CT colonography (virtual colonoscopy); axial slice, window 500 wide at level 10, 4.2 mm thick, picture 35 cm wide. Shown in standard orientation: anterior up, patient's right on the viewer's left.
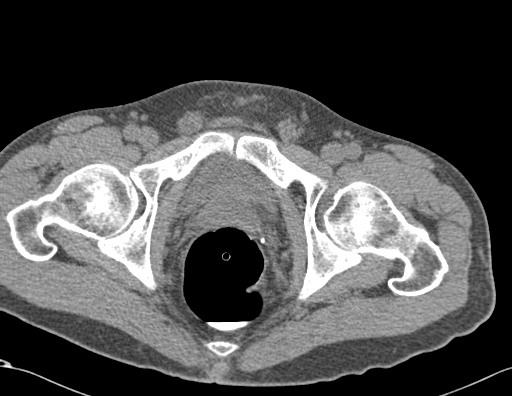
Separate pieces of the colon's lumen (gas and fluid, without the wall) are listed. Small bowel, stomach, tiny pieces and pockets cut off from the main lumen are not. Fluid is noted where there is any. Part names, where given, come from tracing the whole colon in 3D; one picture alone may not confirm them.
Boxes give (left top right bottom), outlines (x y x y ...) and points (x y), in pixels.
Position: supine (face up), as the fluid layers on the back side.
Level: about 15 cm below the top of the iliac crests. Colon lumen: one piece.
Rectum, near the midline, at (185 229 262 329): 4.4 cm wide, fluid fills about 5%, tagged bright, near 840 HU, up to 7 mm deep, fluid at (208 319 248 329).
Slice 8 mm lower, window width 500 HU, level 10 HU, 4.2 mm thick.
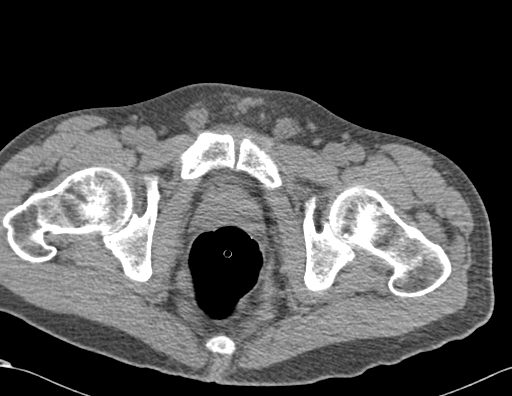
One piece of colon lumen.
Rectum, near the midline, at (191 228 260 315): 4.4 cm wide.
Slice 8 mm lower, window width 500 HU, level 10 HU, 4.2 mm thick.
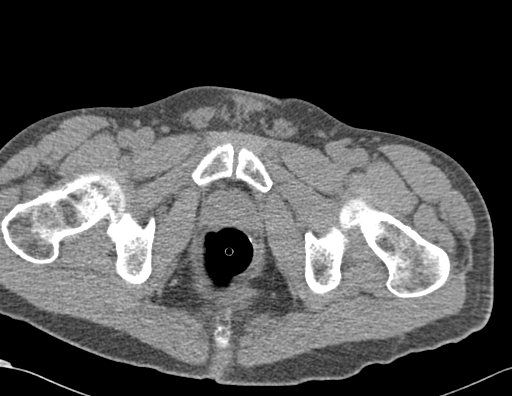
One piece of colon lumen.
Rectum, near the midline, at (208 230 251 273): 2.8 cm wide.